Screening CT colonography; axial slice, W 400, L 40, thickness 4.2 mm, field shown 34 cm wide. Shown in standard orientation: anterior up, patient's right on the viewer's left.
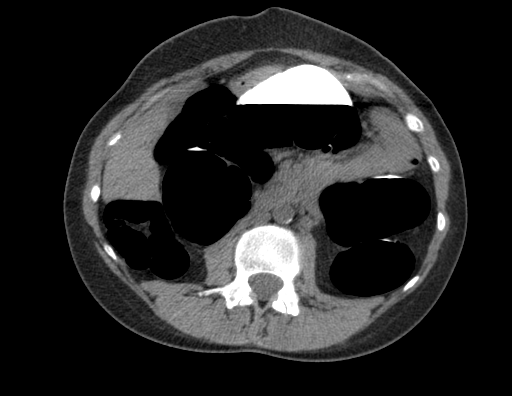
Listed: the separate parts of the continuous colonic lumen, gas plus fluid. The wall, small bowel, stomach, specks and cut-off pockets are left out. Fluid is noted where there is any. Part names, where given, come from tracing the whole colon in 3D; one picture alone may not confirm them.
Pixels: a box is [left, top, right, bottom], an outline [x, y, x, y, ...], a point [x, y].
Position: prone (face down), as the fluid layers on the front side.
Level: about 8 cm above the iliac crests. The open lumen of the colon shows in 4 places.
| Part | Side | Place | Width | Content |
| --- | --- | --- | --- | --- |
| loop of colon | on the patient's right | [164, 149, 249, 242] | 4.7 cm | gas |
| loop of colon | near the midline | [230, 65, 356, 147] | 4.9 cm | 45% of it is fluid, tagged bright, near 910 HU, up to 29 mm deep, fluid at [238, 65, 350, 107] |
| loop of colon | on the patient's left | [323, 175, 427, 244] | 3.7 cm | under 5% fluid, contrast-tagged, about 310 HU, up to 3 mm deep, fluid at [382, 175, 397, 179] |
| loop of colon | on the patient's left | [333, 242, 412, 294] | 3.3 cm | gas |